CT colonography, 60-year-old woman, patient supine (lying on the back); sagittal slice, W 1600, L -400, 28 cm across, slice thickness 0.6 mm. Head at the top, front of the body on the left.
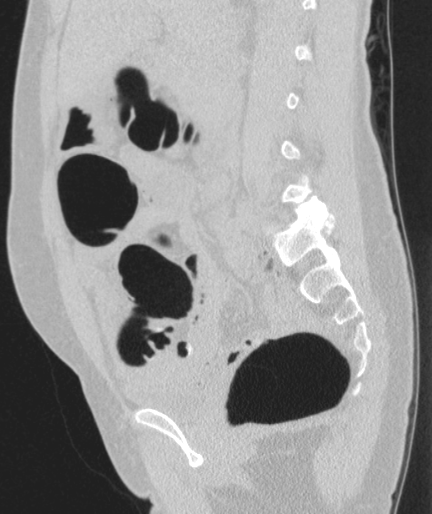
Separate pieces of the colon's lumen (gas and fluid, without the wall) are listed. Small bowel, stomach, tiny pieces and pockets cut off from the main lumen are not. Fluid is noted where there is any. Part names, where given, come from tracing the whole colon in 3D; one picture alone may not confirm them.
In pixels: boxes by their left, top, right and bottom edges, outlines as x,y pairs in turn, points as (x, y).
The plane lies 2 cm right of the midline. 4 separate pieces of colon lumen.
Transverse colon at (l=58, t=155, r=136, b=245): 4.5 cm wide. Transverse colon running into the hepatic flexure at outline (125,70,138,71,145,82,147,98,158,102,174,114,177,131,171,144,163,145,165,127,155,149,143,149,131,139,129,129,136,118,136,111,131,104,128,119,123,125,121,112,124,99,117,83,121,72): 2.0 cm wide. Cecum at outline (133,245,149,247,179,267,191,288,190,306,185,315,141,317,146,322,142,329,150,334,162,333,168,342,159,348,145,333,143,337,153,352,149,356,142,353,144,361,138,365,126,362,119,347,123,328,131,318,139,316,135,311,139,304,124,286,119,270,123,251): 3.4 cm wide. Rectum at (l=227, t=333, r=348, b=423): 5.2 cm wide.